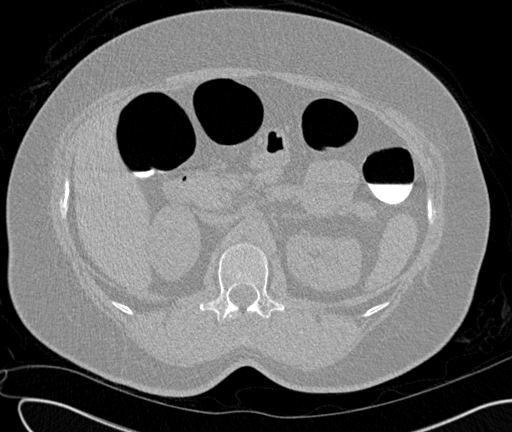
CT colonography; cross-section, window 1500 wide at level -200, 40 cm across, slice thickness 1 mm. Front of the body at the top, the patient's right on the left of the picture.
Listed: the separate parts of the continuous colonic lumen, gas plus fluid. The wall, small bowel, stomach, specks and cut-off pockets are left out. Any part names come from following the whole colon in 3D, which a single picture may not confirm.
Pixels: a box is [left, top, right, bottom], an outline [x, y, x, y, ...], a point [x, y].
Patient supine: fluid settles along the posterior wall.
The slice lies about 12 cm above the top of the iliac crests. The open lumen of the colon shows in 4 places.
Ascending colon near the hepatic flexure, on the patient's right, at [117, 93, 195, 177]: 5.8 cm wide, 5% of it is fluid, contrast-tagged, about 760 HU, up to 9 mm deep, fluid at [132, 167, 162, 177]. Transverse colon near the hepatic flexure, near the midline, at [194, 79, 262, 144]: 4.7 cm wide, filled with gas. Transverse colon, on the patient's left, at [302, 99, 357, 149]: 3.6 cm wide, filled with gas. Descending colon, on the patient's left, at [363, 148, 413, 203]: 3.7 cm wide, 30% of it is fluid, contrast-tagged, about 1060 HU, up to 17 mm deep, fluid at [368, 182, 411, 203].